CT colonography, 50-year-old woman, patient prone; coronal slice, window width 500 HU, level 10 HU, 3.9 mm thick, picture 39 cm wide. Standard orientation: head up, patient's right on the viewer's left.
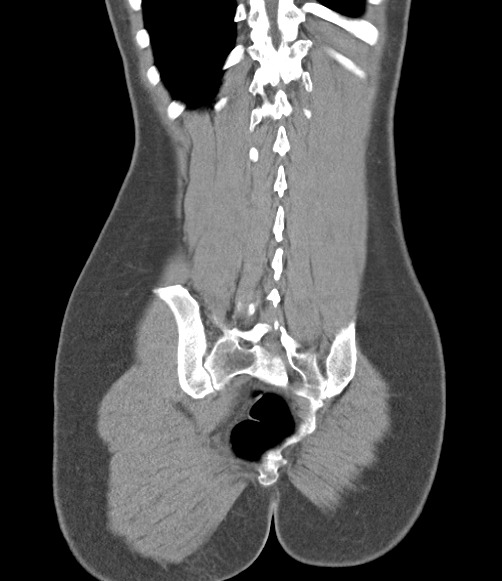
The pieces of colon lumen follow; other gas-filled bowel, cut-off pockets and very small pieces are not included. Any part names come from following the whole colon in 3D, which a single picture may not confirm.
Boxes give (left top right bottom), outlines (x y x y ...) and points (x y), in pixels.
The open lumen of the colon shows in one place.
Rectum near the sigmoid colon, near the midline, at outline (263 397 270 398 283 408 289 423 286 431 275 433 257 451 251 454 244 453 234 440 234 431 246 421 264 422 251 415 254 406): 2.4 cm wide, gas only.